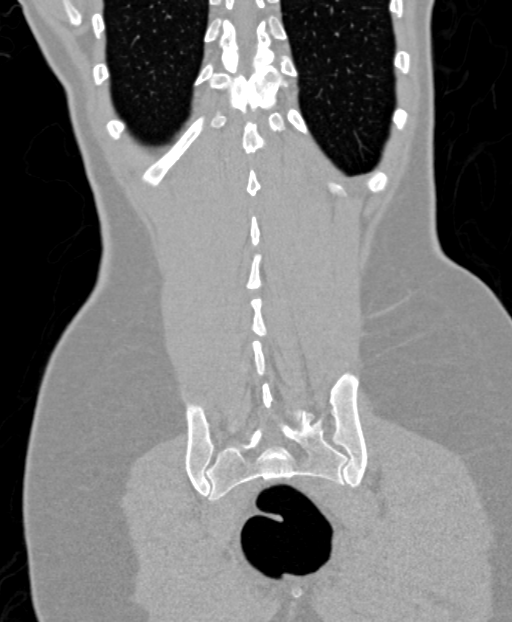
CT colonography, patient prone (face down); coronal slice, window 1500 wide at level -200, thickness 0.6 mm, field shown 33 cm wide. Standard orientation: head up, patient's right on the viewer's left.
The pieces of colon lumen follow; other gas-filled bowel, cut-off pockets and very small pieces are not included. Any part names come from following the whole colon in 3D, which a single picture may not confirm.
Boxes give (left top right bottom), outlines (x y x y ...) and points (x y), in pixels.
One piece of colon lumen.
1. Rectum near the sigmoid colon: (241 486 331 578); 3.7 cm wide; gas only.